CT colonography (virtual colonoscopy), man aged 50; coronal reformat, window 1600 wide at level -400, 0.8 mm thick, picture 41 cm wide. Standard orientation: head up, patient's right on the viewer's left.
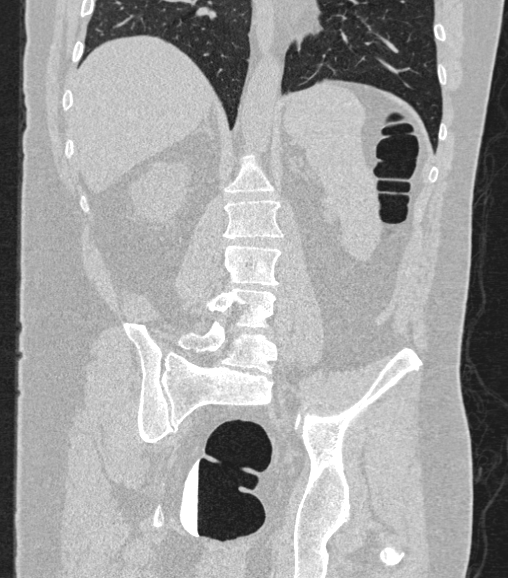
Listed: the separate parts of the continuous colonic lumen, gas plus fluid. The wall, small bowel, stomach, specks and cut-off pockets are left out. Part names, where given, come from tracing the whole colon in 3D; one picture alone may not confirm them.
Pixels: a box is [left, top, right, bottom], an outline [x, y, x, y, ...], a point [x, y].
The fluid lies against the right wall of the bowel, so the patient is in right lateral decubitus (on the right side).
Colon lumen: 5 pieces.
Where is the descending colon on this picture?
On the patient's left, [374, 123, 418, 178], 2.9 cm wide, gas only; on the patient's left, [377, 181, 409, 191], 0.9 cm wide, gas only; on the patient's left, [379, 193, 408, 223], 2.1 cm wide, filled with gas; descending colon running into the left colic (splenic) flexure, on the patient's left, [387, 113, 401, 120], 0.6 cm wide, gas-filled, no fluid.
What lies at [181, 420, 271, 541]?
Rectum near the sigmoid colon, 4.9 cm wide, about 10% fluid, contrast-tagged, about 920 HU, up to 15 mm deep, fluid at [181, 466, 198, 535].